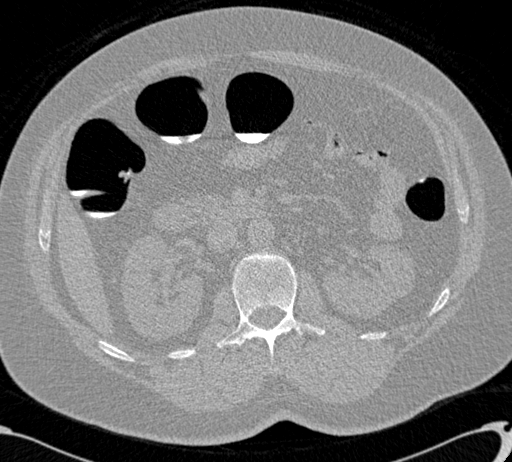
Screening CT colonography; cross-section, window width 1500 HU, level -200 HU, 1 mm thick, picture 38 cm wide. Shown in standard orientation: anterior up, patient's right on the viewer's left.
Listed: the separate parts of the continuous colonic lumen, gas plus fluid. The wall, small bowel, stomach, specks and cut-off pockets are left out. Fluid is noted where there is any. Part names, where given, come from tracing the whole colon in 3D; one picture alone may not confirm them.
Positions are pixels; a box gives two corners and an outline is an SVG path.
The fluid lies against the posterior wall of the bowel, so the patient is supine.
The slice lies about 11 cm above the top of the iliac crests. Colon lumen: 4 pieces.
1. Ascending colon, on the patient's right: outline M93 119L110 122L144 156L139 171H133L130 166L118 171L117 176L124 184L128 180L125 198L114 214L103 217L87 214L82 200L107 192L86 188L83 194H72L66 177L75 135L83 124Z; 4.2 cm wide; 5% of it is fluid, contrast-tagged, about 590 HU, up to 7 mm deep, fluid at x1=71 y1=189 x2=86 y2=195 and x1=86 y1=209 x2=115 y2=217.
2. Transverse colon, on the patient's right: x1=136 y1=77 x2=206 y2=142; 4.3 cm wide; fluid fills about 5%, tagged (800 HU), up to 7 mm deep, fluid at x1=162 y1=133 x2=199 y2=142.
3. Transverse colon, near the midline: x1=226 y1=73 x2=292 y2=142; 4.4 cm wide; about 10% fluid, tagged (1760 HU), up to 9 mm deep, fluid at x1=236 y1=131 x2=267 y2=142.
4. Descending colon, on the patient's left: x1=406 y1=178 x2=444 y2=220; 2.5 cm wide.